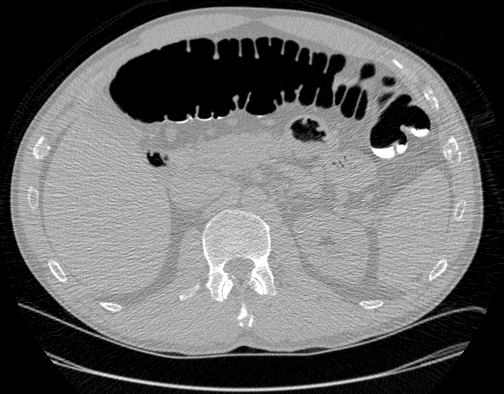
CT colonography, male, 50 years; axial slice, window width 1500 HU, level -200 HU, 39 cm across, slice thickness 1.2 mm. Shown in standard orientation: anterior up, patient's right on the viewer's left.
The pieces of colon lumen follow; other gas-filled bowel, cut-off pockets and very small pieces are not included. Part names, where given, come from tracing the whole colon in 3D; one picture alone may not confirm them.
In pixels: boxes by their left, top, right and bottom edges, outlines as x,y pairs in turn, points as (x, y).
The fluid lies against the posterior wall of the bowel, so the patient is supine.
Height: about 10 cm above the top of the iliac crests. Colon lumen: 6 pieces.
1. Colon, across the midline: (l=110, t=37, r=344, b=122); 5.2 cm wide; gas-filled; some tagged residue lies along the wall.
2. Colon, on the patient's left: (l=335, t=86, r=345, b=104); 0.6 cm wide; gas only.
3. Colon, on the patient's left: outline (354,87,359,88,359,93,355,105,352,109,352,114,350,116,345,116,345,114,341,110,341,106,344,102,348,90); 0.9 cm wide; gas only.
4. Colon, on the patient's left: (l=355, t=91, r=366, b=118); 0.6 cm wide; gas only.
5. Colon, on the patient's left: (l=361, t=64, r=373, b=78); 0.9 cm wide; filled with gas.
6. Colon, on the patient's left: outline (402,95,410,98,406,107,415,106,427,116,429,128,424,135,416,135,408,129,405,123,400,124,398,128,405,136,405,149,391,157,382,157,372,150,372,129,391,103); 2.5 cm wide; fluid fills about 25%, tagged (930 HU), up to 13 mm deep, fluid at (l=408, t=125, r=428, b=135) and (l=372, t=141, r=406, b=157).